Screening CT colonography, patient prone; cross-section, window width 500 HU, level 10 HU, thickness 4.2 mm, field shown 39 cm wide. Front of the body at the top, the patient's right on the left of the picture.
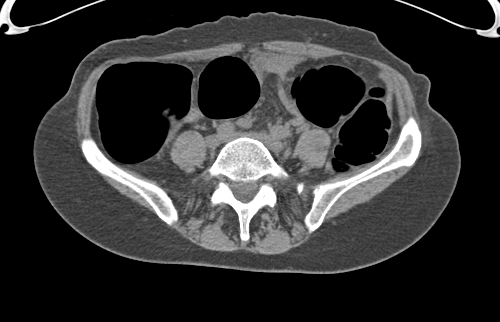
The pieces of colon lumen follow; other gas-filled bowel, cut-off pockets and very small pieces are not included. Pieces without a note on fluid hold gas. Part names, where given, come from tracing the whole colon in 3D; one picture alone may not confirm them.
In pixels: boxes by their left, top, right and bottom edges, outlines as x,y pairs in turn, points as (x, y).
Level: about 2 cm below the iliac crests. The open lumen of the colon shows in 4 places.
1. Cecum near the ascending colon, on the patient's right: (l=97, t=63, r=190, b=161); 5.1 cm wide.
2. Transverse colon, near the midline: (l=199, t=58, r=258, b=117); 4.2 cm wide.
3. Transverse colon, on the patient's left: (l=297, t=67, r=362, b=126); 3.2 cm wide.
4. Junction of the sigmoid and descending colon, on the patient's left: outline (370,100,380,102,384,107,387,125,383,126,382,130,386,133,386,139,377,153,372,149,369,151,372,158,353,163,341,158,335,152,336,148,345,147,340,132,344,125); 2.9 cm wide.